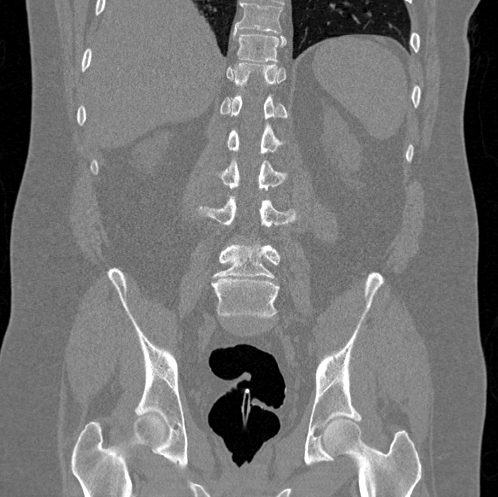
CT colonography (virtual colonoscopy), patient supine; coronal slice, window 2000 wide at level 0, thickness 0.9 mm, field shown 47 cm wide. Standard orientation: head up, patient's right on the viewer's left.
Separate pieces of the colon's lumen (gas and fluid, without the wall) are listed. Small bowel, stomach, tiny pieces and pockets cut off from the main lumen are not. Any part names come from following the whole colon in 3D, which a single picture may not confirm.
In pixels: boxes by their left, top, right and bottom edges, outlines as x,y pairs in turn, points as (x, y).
Colon lumen: one piece.
1. Colon, across the midline: outline (237,345,270,354,284,383,284,396,278,407,256,397,251,400,250,389,241,389,242,428,246,428,251,405,272,412,279,428,262,442,248,462,246,459,239,466,224,439,209,424,209,413,216,401,237,389,238,383,251,380,252,375,246,370,230,379,217,376,209,364,213,351); 3.1 cm wide; gas-filled; some tagged residue lies along the wall.